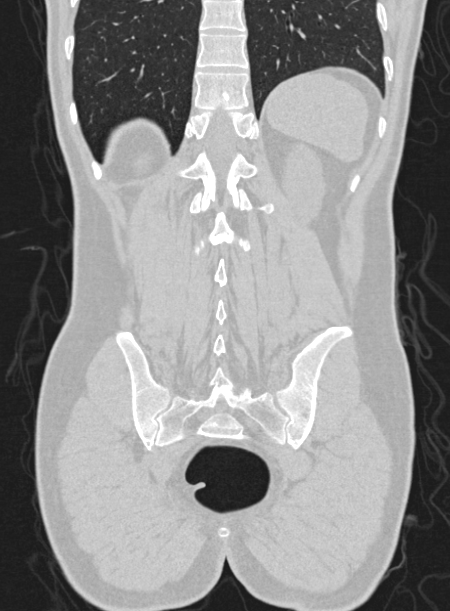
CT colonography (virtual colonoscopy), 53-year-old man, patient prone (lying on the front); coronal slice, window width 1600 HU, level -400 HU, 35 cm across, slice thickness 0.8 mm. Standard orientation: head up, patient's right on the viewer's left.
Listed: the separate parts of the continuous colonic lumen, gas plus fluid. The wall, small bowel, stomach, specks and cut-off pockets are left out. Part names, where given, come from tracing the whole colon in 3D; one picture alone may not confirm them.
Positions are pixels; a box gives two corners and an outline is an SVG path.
Colon lumen: one piece.
1. Rectum, near the midline: x1=186 y1=446 x2=268 y2=512; 4.7 cm wide; no fluid.